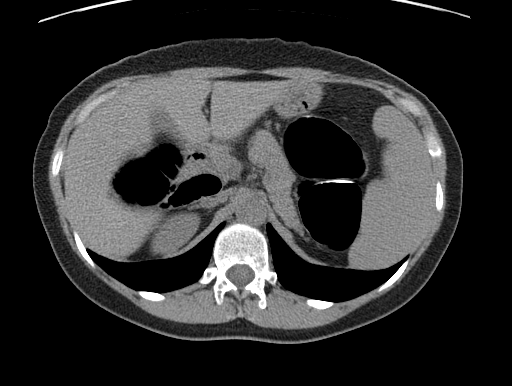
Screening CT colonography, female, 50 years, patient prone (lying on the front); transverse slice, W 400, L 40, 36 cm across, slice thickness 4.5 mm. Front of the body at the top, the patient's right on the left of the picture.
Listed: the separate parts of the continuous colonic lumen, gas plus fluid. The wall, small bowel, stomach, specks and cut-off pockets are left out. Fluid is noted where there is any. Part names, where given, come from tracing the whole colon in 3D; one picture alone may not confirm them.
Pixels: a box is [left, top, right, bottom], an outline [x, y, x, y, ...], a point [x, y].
The slice lies about 13 cm above the iliac crests. Colon lumen: 4 pieces.
Right colic (hepatic) flexure, on the patient's right, at [125, 165, 166, 201]: 2.3 cm wide. Right colic (hepatic) flexure, on the patient's right, at [155, 157, 172, 174]: 0.8 cm wide. Splenic flexure running into the transverse colon, on the patient's left, at [286, 119, 360, 176]: 3.9 cm wide. Descending colon near the splenic flexure, on the patient's left, at [300, 183, 359, 246]: 3.7 cm wide, gas-filled; some tagged residue lies along the wall.